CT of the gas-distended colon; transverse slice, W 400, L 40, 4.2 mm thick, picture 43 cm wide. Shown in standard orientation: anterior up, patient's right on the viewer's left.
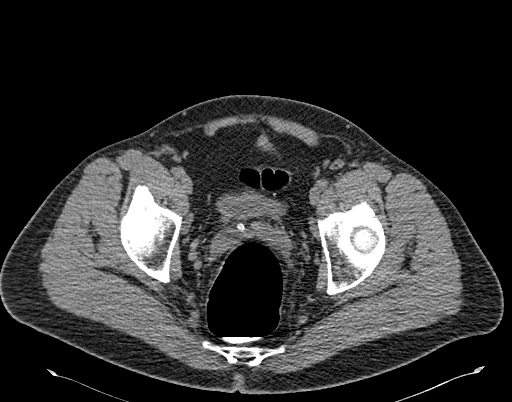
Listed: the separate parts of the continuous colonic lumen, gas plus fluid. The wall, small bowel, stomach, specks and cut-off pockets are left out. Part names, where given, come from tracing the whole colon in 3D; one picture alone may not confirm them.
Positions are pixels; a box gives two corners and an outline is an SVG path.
The fluid lies against the posterior wall of the bowel, so the patient is supine (face up).
The slice lies about 12 cm below the iliac crests. The open lumen of the colon shows in 3 places.
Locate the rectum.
Near the midline, x1=208 y1=244 x2=280 y2=342, 5.6 cm wide, about 5% fluid, tagged (590 HU), up to 7 mm deep, fluid at x1=221 y1=335 x2=260 y2=342.
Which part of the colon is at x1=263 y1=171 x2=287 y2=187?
Sigmoid colon, 1.1 cm wide, gas only.
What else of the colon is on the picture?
Sigmoid colon, near the midline, x1=245 y1=172 x2=258 y2=185, 0.8 cm wide, no fluid.